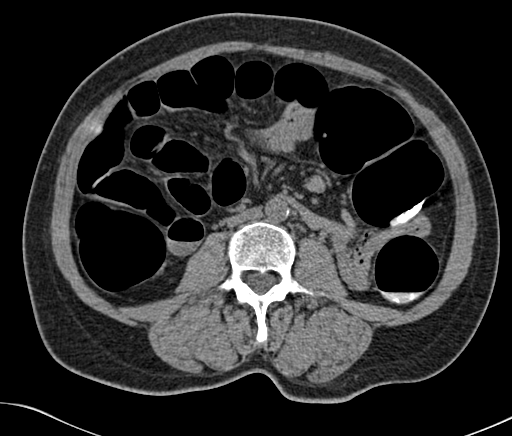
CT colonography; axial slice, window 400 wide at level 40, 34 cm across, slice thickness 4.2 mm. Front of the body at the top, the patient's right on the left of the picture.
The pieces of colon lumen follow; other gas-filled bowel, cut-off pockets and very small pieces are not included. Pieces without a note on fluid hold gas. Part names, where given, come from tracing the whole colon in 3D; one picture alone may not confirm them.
In pixels: boxes by their left, top, right and bottom edges, outlines as x,y pairs in turn, points as (x, y).
The fluid lies against the posterior wall of the bowel, so the patient is supine.
The slice lies about 5 cm above the iliac crests. 5 separate pieces of colon lumen.
| Part | Side | Place | Width | Content |
| --- | --- | --- | --- | --- |
| ascending colon | on the patient's right | (l=77, t=204, r=98, b=230) | 0.7 cm | gas |
| ascending colon | on the patient's right | (l=80, t=213, r=163, b=288) | 4.4 cm | gas |
| transverse colon | on the patient's left | (l=318, t=88, r=411, b=172) | 4.5 cm | gas |
| transverse colon | on the patient's left | outline (413,142,422,145,417,148,419,151,437,159,442,174,440,182,420,199,422,205,418,211,405,220,404,208,392,215,385,225,367,221,354,202,356,182,368,169) | 3.6 cm | 5% of it is fluid, contrast-tagged, about 850 HU, fluid at (l=404, t=200, r=422, b=220) |
| descending colon | on the patient's left | (l=376, t=237, r=436, b=303) | 3.8 cm | 15% of it is fluid, near 150 HU, up to 11 mm deep, fluid at (l=379, t=287, r=423, b=303) |